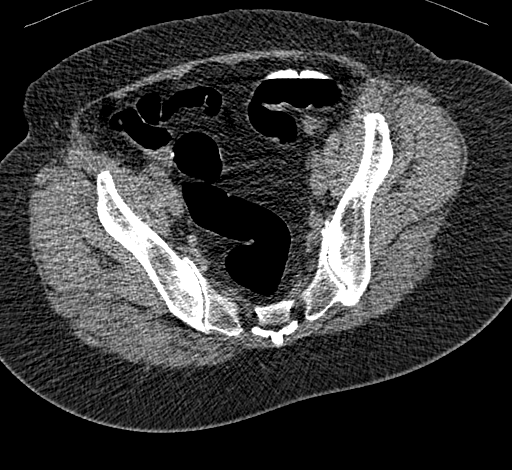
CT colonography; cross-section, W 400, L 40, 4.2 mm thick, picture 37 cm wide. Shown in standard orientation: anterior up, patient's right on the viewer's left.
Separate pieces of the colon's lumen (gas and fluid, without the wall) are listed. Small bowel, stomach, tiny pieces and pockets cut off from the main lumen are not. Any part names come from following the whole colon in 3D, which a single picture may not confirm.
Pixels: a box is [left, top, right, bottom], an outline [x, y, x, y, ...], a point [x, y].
Position: prone, as the fluid layers on the front side.
Height: about 8 cm below the top of the iliac crests. Colon lumen: 4 pieces.
1. Colonic loop, on the patient's right: [175, 134, 220, 178]; 2.8 cm wide; no fluid.
2. Colonic loop, near the midline: outline [190, 186, 217, 189, 228, 199, 253, 204, 282, 221, 289, 239, 281, 273, 271, 290, 247, 286, 231, 274, 227, 266, 231, 253, 253, 246, 256, 240, 252, 236, 224, 235, 198, 223, 185, 197, 184, 190]; 3.1 cm wide; filled with gas.
3. Colonic loop, near the midline: outline [252, 104, 255, 104, 275, 115, 277, 113, 283, 113, 293, 122, 293, 135, 287, 140, 283, 139, 281, 136, 273, 134, 269, 135, 259, 130, 253, 124, 250, 116]; 1.6 cm wide; no fluid.
4. Colonic loop, on the patient's left: [256, 71, 336, 106]; 2.3 cm wide; fluid fills about 20%, tagged bright, near 800 HU, up to 8 mm deep, fluid at [268, 71, 327, 81].
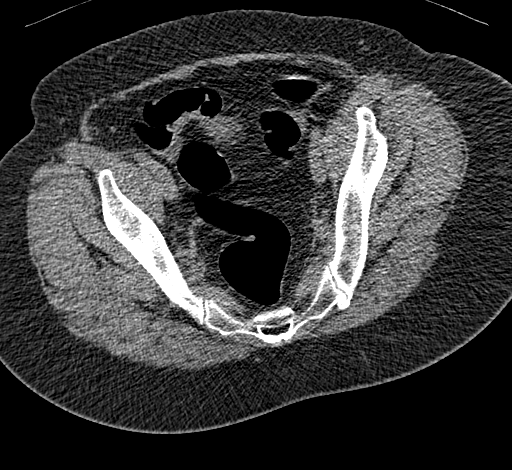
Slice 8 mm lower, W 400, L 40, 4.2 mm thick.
4 separate pieces of colon lumen.
1. Colonic loop, on the patient's right: [179, 145, 228, 187]; 2.7 cm wide; no fluid.
2. Colonic loop, near the midline: outline [208, 200, 266, 214, 282, 224, 288, 235, 288, 247, 275, 299, 261, 302, 227, 279, 220, 264, 222, 254, 237, 243, 251, 244, 257, 235, 238, 232, 206, 218, 200, 205]; 3.7 cm wide; gas-filled, no fluid.
3. Colonic loop, near the midline: outline [274, 112, 290, 118, 299, 133, 296, 138, 297, 139, 292, 144, 288, 145, 284, 152, 281, 153, 273, 149, 266, 138, 266, 136, 274, 133, 274, 129, 271, 126, 265, 126, 264, 117]; 1.7 cm wide; filled with gas.
4. Colonic loop, near the midline: [280, 81, 309, 97]; 1.2 cm wide; gas-filled, no fluid.
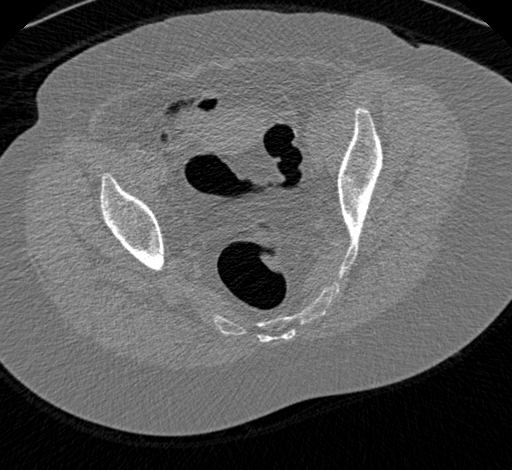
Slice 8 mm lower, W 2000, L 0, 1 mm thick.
The open lumen of the colon shows in 3 places.
1. Colonic loop, on the patient's right: outline [206, 155, 216, 156, 238, 180, 250, 183, 252, 185, 248, 188, 252, 189, 235, 195, 234, 192, 231, 195, 224, 195, 217, 192, 201, 191, 193, 186, 186, 176, 186, 165, 194, 157]; 2.6 cm wide; gas only.
2. Colonic loop, near the midline: outline [239, 242, 258, 245, 263, 250, 256, 256, 271, 272, 283, 277, 284, 296, 276, 305, 269, 308, 251, 305, 234, 294, 221, 278, 217, 266, 219, 257, 225, 248]; 3.0 cm wide; no fluid.
3. Colonic loop, near the midline: outline [275, 125, 283, 125, 291, 129, 290, 132, 293, 134, 293, 137, 289, 142, 292, 147, 299, 151, 301, 156, 296, 168, 300, 173, 300, 177, 293, 185, 282, 185, 287, 179, 286, 175, 282, 173, 278, 166, 278, 163, 282, 160, 281, 157, 279, 155, 271, 155, 265, 147, 265, 134]; 1.8 cm wide; gas-filled; some tagged residue lies along the wall.